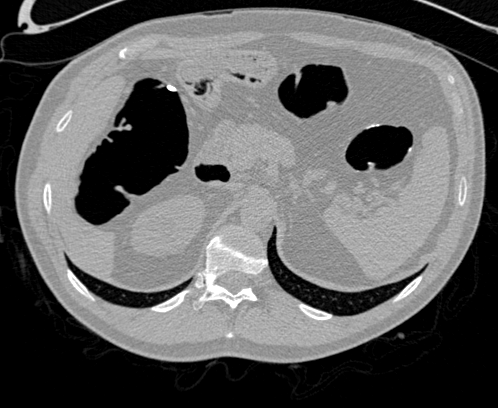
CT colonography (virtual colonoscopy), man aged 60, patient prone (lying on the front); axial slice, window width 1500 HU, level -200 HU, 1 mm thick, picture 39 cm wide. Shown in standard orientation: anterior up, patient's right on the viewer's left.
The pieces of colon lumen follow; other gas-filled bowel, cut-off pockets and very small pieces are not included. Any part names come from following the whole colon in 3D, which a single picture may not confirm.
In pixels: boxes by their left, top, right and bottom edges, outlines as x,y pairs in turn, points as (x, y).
Level: about 16 cm above the iliac crests. The open lumen of the colon shows in 3 places.
1. Transverse colon running into the right colic (hepatic) flexure, on the patient's right: outline (144,79,159,81,154,89,165,87,177,93,187,128,186,156,180,165,173,166,176,171,143,193,114,185,113,189,128,204,106,221,92,223,78,212,75,200,85,162,104,139,114,141,109,133,132,129,130,123,123,125,127,120,124,116,116,126,115,120,135,84); 4.7 cm wide; gas, with bright residue at its wall.
2. Transverse colon near the left colic (splenic) flexure, on the patient's left: (l=278, t=65, r=347, b=117); 2.9 cm wide; gas-filled, no fluid.
3. Descending colon near the left colic (splenic) flexure, on the patient's left: (l=346, t=125, r=411, b=169); 3.1 cm wide; gas, with bright residue at its wall.